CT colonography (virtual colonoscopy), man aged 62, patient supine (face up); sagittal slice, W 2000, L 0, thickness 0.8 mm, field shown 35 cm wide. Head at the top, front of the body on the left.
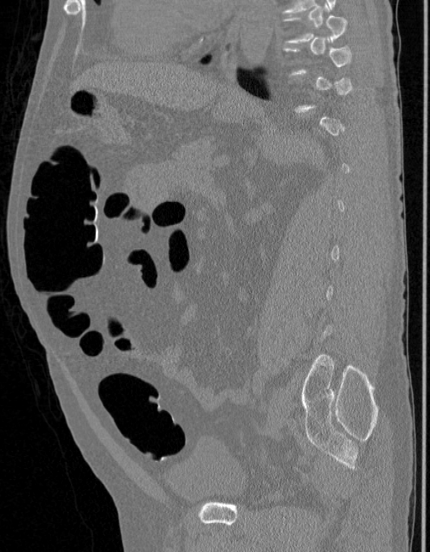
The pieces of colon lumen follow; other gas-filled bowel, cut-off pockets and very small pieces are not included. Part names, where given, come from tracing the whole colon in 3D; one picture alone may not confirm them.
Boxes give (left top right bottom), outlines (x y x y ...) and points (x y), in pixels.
The plane lies 3 cm left of the midline. 2 separate pieces of colon lumen.
Transverse colon at (24 147 101 291): 5.1 cm wide, gas-filled; some tagged residue lies along the wall. Sigmoid colon at outline (118 373 138 378 156 390 156 397 150 394 147 400 156 404 158 412 167 412 173 425 177 424 184 436 184 444 176 453 155 459 151 451 140 450 120 431 99 394 103 379): 3.6 cm wide, gas-filled; some tagged residue lies along the wall.